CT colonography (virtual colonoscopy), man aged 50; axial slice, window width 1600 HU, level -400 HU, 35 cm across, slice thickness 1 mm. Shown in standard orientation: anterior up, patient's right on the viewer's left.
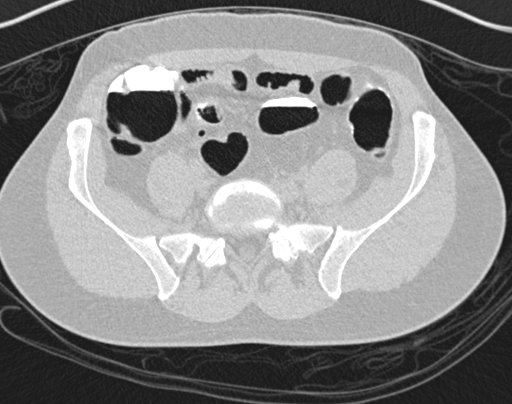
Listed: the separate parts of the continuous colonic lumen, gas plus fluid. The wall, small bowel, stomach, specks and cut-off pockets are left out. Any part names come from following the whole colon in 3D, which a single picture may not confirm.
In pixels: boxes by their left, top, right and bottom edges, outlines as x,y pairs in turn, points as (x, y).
Position: prone (face down), as the fluid layers on the anterior side.
Level: about 4 cm below the iliac crests. Colon lumen: 6 pieces.
| Part | Side | Place | Width | Content |
| --- | --- | --- | --- | --- |
| cecum | on the patient's right | (l=107, t=65, r=176, b=141) | 4.2 cm | 35% of it is fluid, tagged bright, near 1150 HU, up to 21 mm deep, fluid at (l=108, t=65, r=173, b=95) |
| upper cecum or lowest ascending colon | on the patient's right | (l=112, t=139, r=139, b=154) | 0.8 cm | gas-filled, no fluid |
| cecum | on the patient's right | (l=181, t=94, r=189, b=116) | 0.5 cm | gas-filled, no fluid |
| sigmoid colon | near the midline | outline (232,133,241,134,245,138,246,151,234,168,226,174,220,174,204,159,201,149,208,141,226,143,229,135) | 2.0 cm | gas-filled, no fluid |
| sigmoid colon | near the midline | (l=259, t=98, r=317, b=133) | 2.3 cm | about 25% fluid, contrast-tagged, about 1280 HU, up to 8 mm deep, fluid at (l=262, t=98, r=314, b=108) |
| sigmoid-descending junction | on the patient's left | (l=350, t=90, r=391, b=149) | 2.7 cm | gas-filled; some tagged residue lies along the wall |
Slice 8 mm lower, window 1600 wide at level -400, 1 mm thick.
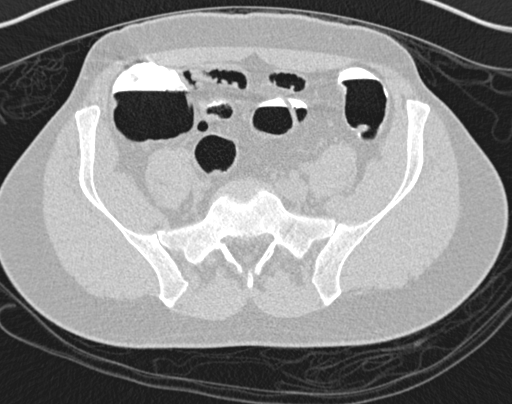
Colon lumen: 5 pieces.
| Part | Side | Place | Width | Content |
| --- | --- | --- | --- | --- |
| cecum | on the patient's right | (l=113, t=62, r=192, b=140) | 4.7 cm | fluid fills about 35%, contrast-tagged, about 1130 HU, up to 22 mm deep, fluid at (l=113, t=62, r=186, b=93) |
| sigmoid colon | on the patient's right | (l=195, t=136, r=234, b=171) | 2.2 cm | no fluid |
| sigmoid colon | near the midline | (l=253, t=98, r=291, b=133) | 2.2 cm | about 20% fluid, tagged bright, near 1130 HU, up to 8 mm deep, fluid at (l=259, t=98, r=291, b=108) |
| sigmoid colon | on the patient's left | (l=294, t=99, r=305, b=120) | 0.8 cm | 55% of it is fluid, contrast-tagged, about 1140 HU, up to 8 mm deep, fluid at (l=294, t=99, r=305, b=109) |
| sigmoid-descending junction | on the patient's left | (l=339, t=68, r=385, b=137) | 2.7 cm | fluid fills about 20%, tagged (1180 HU), up to 10 mm deep, fluid at (l=339, t=68, r=377, b=81) |
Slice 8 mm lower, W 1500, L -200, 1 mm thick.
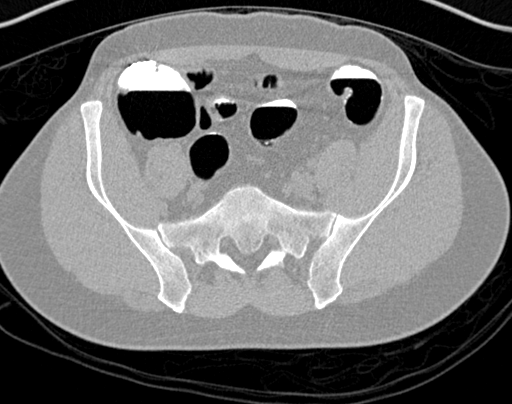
The open lumen of the colon shows in 5 places.
| Part | Side | Place | Width | Content |
| --- | --- | --- | --- | --- |
| cecum | on the patient's right | (l=118, t=60, r=194, b=139) | 4.8 cm | about 35% fluid, contrast-tagged, about 1110 HU, up to 24 mm deep, fluid at (l=118, t=60, r=189, b=94) |
| sigmoid colon | on the patient's right | (l=190, t=135, r=227, b=178) | 2.4 cm | no fluid |
| cecum | on the patient's right | (l=200, t=107, r=210, b=128) | 0.7 cm | filled with gas |
| sigmoid colon | near the midline | (l=251, t=99, r=296, b=138) | 2.4 cm | 15% of it is fluid, tagged bright, near 1150 HU, up to 7 mm deep, fluid at (l=259, t=99, r=295, b=108) |
| sigmoid colon near the descending colon | on the patient's left | (l=331, t=66, r=380, b=123) | 2.0 cm | fluid fills about 25%, tagged bright, near 1160 HU, up to 11 mm deep, fluid at (l=332, t=66, r=377, b=81) |